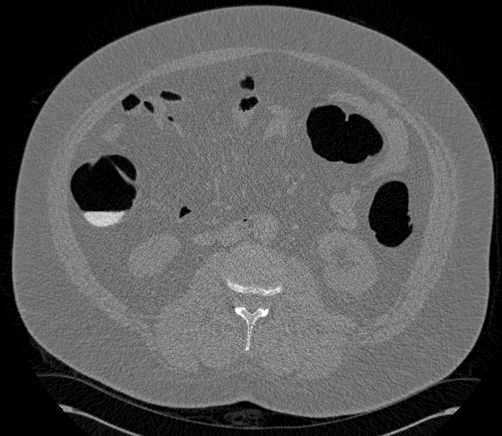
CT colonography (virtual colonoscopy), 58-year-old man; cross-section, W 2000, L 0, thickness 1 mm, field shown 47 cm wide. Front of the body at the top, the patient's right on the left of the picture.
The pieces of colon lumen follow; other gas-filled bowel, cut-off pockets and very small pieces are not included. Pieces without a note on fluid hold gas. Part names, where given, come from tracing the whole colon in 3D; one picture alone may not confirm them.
In pixels: boxes by their left, top, right and bottom edges, outlines as x,y pairs in turn, points as (x, y).
Patient supine: fluid settles along the back wall.
Level: about 7 cm above the top of the iliac crests. 4 separate pieces of colon lumen.
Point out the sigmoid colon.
On the patient's left, (l=307, t=105, r=382, b=162), 4.0 cm wide.
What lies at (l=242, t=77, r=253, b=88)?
Transverse colon, 0.7 cm wide.
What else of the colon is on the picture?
Ascending colon, on the patient's right, (l=71, t=155, r=135, b=226), 4.7 cm wide, about 15% fluid, contrast-tagged, about 560 HU, up to 17 mm deep, fluid at (l=85, t=209, r=124, b=226).
Descending colon, on the patient's left, (l=369, t=181, r=411, b=246), 3.5 cm wide.